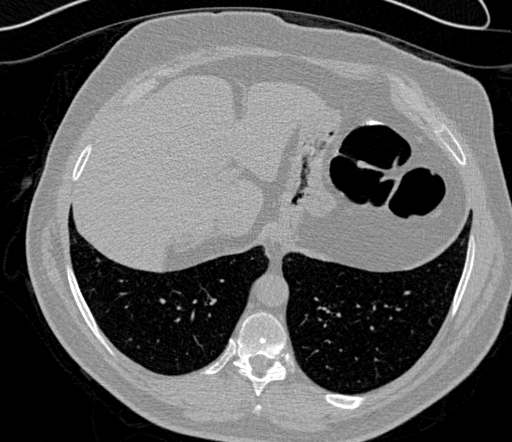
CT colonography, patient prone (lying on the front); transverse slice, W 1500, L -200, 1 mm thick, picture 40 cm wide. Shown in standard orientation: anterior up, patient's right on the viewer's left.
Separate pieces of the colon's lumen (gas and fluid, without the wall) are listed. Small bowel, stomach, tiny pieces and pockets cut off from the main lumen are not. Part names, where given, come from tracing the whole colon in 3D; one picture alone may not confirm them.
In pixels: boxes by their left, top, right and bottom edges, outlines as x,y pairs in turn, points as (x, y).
The slice lies about 21 cm above the top of the iliac crests. 2 separate pieces of colon lumen.
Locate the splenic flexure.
Splenic flexure running into the transverse colon, on the patient's left, outline (370,120,391,129,410,149,403,163,398,164,398,154,388,168,349,158,360,169,380,172,380,183,392,181,380,205,373,204,369,198,362,203,352,200,335,185,330,175,334,158,350,157,339,151,345,138), 3.2 cm wide, a little fluid, tagged bright, near 500 HU, up to 5 mm deep, fluid at (l=364, t=120, r=382, b=125); on the patient's left, (l=389, t=168, r=444, b=217), 3.2 cm wide, no fluid.